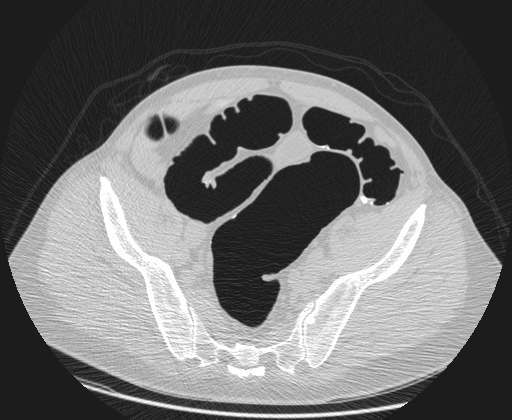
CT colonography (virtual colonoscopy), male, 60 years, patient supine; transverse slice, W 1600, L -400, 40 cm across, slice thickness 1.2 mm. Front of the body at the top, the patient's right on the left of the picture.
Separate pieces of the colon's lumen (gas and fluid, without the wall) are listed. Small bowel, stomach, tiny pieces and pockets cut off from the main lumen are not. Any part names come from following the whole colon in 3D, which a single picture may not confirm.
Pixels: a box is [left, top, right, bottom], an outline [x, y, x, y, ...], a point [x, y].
Level: about 9 cm below the iliac crests. The open lumen of the colon shows in 5 places.
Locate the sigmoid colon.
On the patient's right, outline [256, 95, 284, 100, 291, 114, 290, 127, 279, 131, 271, 145, 256, 149, 238, 145, 231, 158, 206, 170, 200, 182, 207, 189, 210, 185, 215, 189, 217, 177, 255, 156, 270, 163, 270, 173, 239, 204, 208, 222, 177, 209, 166, 193, 164, 180, 175, 163, 173, 159, 199, 136, 204, 135, 215, 145, 210, 133, 214, 118, 220, 115, 225, 120, 228, 108, 239, 113, 238, 103, 243, 99, 249, 102], 3.4 cm wide, gas only; sigmoid colon near the rectum, across the midline, outline [322, 151, 343, 155, 354, 164, 358, 193, 350, 205, 320, 228, 295, 259, 277, 272, 260, 276, 266, 282, 277, 281, 279, 289, 265, 318, 254, 326, 247, 325, 219, 301, 213, 281, 213, 236, 251, 204, 280, 170, 308, 163, 314, 153], 5.5 cm wide, gas only; on the patient's left, outline [313, 107, 346, 117, 350, 124, 361, 125, 364, 131, 356, 141, 358, 144, 369, 138, 374, 146, 387, 150, 394, 162, 388, 168, 402, 171, 398, 174, 391, 199, 376, 204, 375, 197, 365, 195, 364, 185, 373, 179, 363, 177, 360, 167, 362, 156, 356, 157, 349, 147, 332, 148, 327, 143, 317, 144, 310, 139, 303, 117], 2.7 cm wide, gas-filled; some tagged residue lies along the wall.
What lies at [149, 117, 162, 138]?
Cecum, 1.0 cm wide, filled with gas.
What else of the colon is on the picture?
Cecum, on the patient's right, [165, 119, 175, 131], 0.7 cm wide, gas-filled, no fluid.
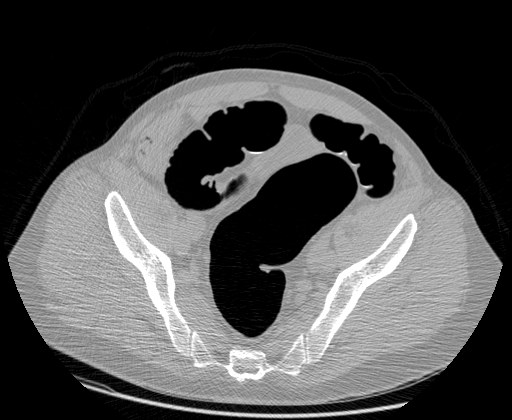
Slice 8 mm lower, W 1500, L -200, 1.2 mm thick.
Colon lumen: 3 pieces.
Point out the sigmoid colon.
On the patient's right, outline [254, 101, 273, 102, 283, 109, 285, 122, 277, 142, 264, 150, 249, 150, 243, 145, 243, 158, 238, 163, 205, 174, 199, 183, 203, 186, 208, 182, 210, 189, 214, 182, 215, 191, 222, 196, 213, 206, 197, 209, 180, 204, 165, 182, 170, 159, 179, 144, 197, 130, 210, 141, 212, 137, 204, 128, 210, 116, 220, 110, 226, 115, 229, 107, 243, 109, 246, 103], 3.7 cm wide, no fluid; sigmoid colon near the rectum, across the midline, outline [323, 153, 346, 163, 355, 178, 355, 193, 292, 259, 258, 265, 267, 274, 281, 271, 284, 287, 273, 321, 259, 334, 248, 336, 227, 321, 214, 298, 210, 244, 215, 230, 226, 217, 252, 200, 276, 172], 5.5 cm wide, gas only; on the patient's left, outline [319, 114, 343, 123, 360, 125, 362, 132, 358, 138, 361, 141, 372, 134, 379, 144, 392, 151, 393, 179, 387, 193, 381, 196, 368, 194, 367, 191, 374, 185, 361, 183, 357, 171, 361, 164, 353, 162, 345, 149, 334, 151, 314, 135, 310, 122], 2.5 cm wide, filled with gas.
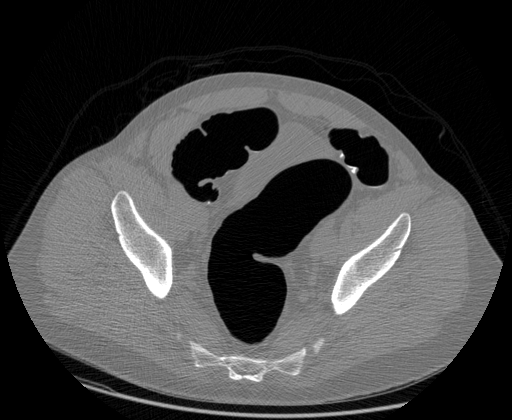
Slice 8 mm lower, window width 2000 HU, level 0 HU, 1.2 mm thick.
Colon lumen: 3 pieces.
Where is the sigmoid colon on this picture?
On the patient's right, outline [257, 108, 274, 114, 277, 131, 273, 139, 257, 150, 245, 144, 247, 159, 243, 164, 197, 182, 198, 187, 211, 183, 211, 189, 217, 191, 214, 200, 193, 197, 172, 172, 177, 145, 196, 129, 205, 137, 208, 133, 202, 123, 212, 116], 3.4 cm wide, gas-filled, no fluid; stretch from the rectum to the sigmoid colon, across the midline, outline [314, 160, 339, 164, 350, 178, 350, 189, 341, 203, 322, 217, 292, 250, 279, 256, 255, 251, 251, 254, 255, 261, 277, 266, 286, 289, 272, 329, 261, 340, 246, 342, 230, 331, 214, 299, 208, 279, 213, 238, 229, 215, 255, 199, 278, 174], 5.3 cm wide, filled with gas; on the patient's left, outline [333, 129, 354, 130, 361, 139, 371, 136, 375, 138, 387, 155, 386, 180, 375, 185, 362, 182, 357, 175, 359, 167, 346, 163, 343, 150, 337, 149, 331, 143, 329, 134], 2.4 cm wide, gas, with bright residue at its wall.